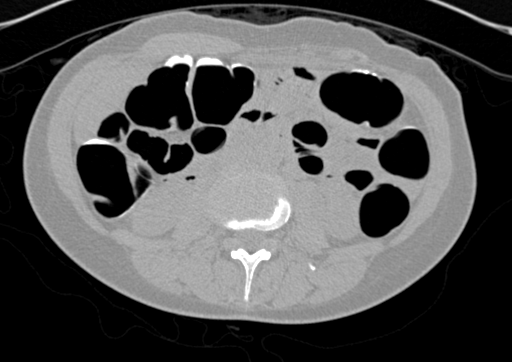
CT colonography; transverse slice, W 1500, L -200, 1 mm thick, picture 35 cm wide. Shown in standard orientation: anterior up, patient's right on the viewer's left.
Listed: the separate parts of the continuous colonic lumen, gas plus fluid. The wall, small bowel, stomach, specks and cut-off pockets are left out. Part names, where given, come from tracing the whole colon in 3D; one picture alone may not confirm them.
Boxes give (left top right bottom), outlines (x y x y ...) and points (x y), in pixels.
Position: prone (lying on the front), as the fluid layers on the anterior side.
The slice lies about 4 cm above the iliac crests. The open lumen of the colon shows in 7 places.
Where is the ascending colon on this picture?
On the patient's right, (77 145 134 216), 3.2 cm wide, gas-filled; some tagged residue lies along the wall; on the patient's right, (137 177 147 195), 0.7 cm wide, gas only.
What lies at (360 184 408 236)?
Descending colon, 2.8 cm wide, gas-filled, no fluid.
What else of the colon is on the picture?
Transverse colon, on the patient's right, (126 55 192 129), 2.8 cm wide, about 5% fluid, tagged bright, near 710 HU, up to 10 mm deep, fluid at (164 55 190 68).
Transverse colon, near the midline, (192 58 253 124), 3.3 cm wide, about 10% fluid, tagged bright, near 740 HU, up to 8 mm deep, fluid at (196 58 225 68) and (227 64 240 69).
Transverse colon, on the patient's left, (320 70 402 126), 3.3 cm wide, under 5% fluid, contrast-tagged, about 480 HU, up to 3 mm deep, fluid at (358 70 370 74).
Transverse colon, on the patient's left, (379 130 428 178), 2.8 cm wide, gas only.